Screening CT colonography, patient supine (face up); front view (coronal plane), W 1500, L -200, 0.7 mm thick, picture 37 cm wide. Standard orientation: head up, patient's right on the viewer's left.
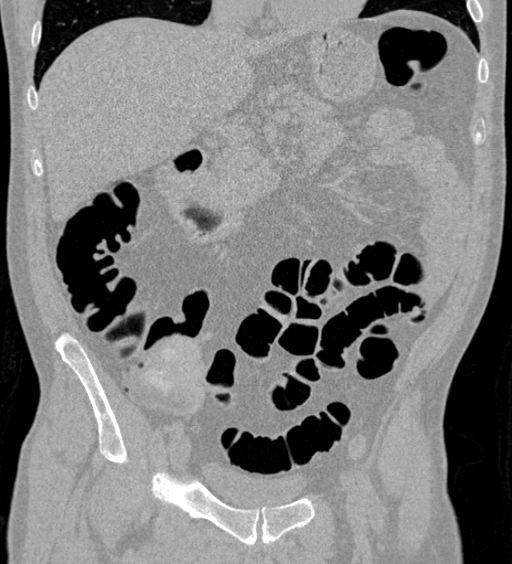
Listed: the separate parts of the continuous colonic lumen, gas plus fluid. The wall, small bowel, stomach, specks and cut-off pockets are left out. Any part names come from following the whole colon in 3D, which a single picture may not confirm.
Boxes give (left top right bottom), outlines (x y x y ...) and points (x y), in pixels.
10 separate pieces of colon lumen.
Right colic (hepatic) flexure running into the ascending colon, on the patient's right, at outline (121 183 130 184 138 196 134 224 125 226 129 240 124 241 116 232 113 237 119 246 113 252 102 237 95 248 103 252 91 256 95 262 107 256 112 258 111 264 98 270 100 275 117 270 104 284 110 292 125 277 133 281 134 293 122 314 115 315 102 329 91 330 88 319 100 308 93 301 81 311 73 306 73 295 57 263 57 248 68 221 84 207 92 206 98 195 107 194 116 206 123 208 114 191): 2.6 cm wide, gas-filled, no fluid. Upper cecum or lowest ascending colon, on the patient's right, at (111 319 140 337): 0.8 cm wide, no fluid. Cecum, on the patient's right, at (121 344 205 412): 4.2 cm wide, fluid-filled, almost no gas, not tagged, about 90 HU. Sigmoid colon, on the patient's right, at (207 350 234 385): 1.6 cm wide, gas-filled, no fluid. Sigmoid colon, on the patient's right, at (222 428 236 447): 0.8 cm wide, no fluid. Sigmoid colon, near the midline, at (229 432 290 472): 2.5 cm wide, gas only. Sigmoid colon, on the patient's left, at outline (322 412 340 428 339 438 334 439 327 450 316 450 305 463 298 464 288 446 287 434 293 427 300 426 309 416 314 416 320 421 322 418 320 413): 2.3 cm wide, gas only. Sigmoid colon, on the patient's left, at outline (332 403 341 403 348 409 349 415 347 421 344 424 340 423 338 419 328 410 328 405): 1.1 cm wide, no fluid. Junction of the sigmoid and descending colon, on the patient's left, at (357 338 397 378): 2.2 cm wide, gas-filled, no fluid. Left colic (splenic) flexure, on the patient's left, at (379 28 446 85): 2.6 cm wide, gas-filled, no fluid.